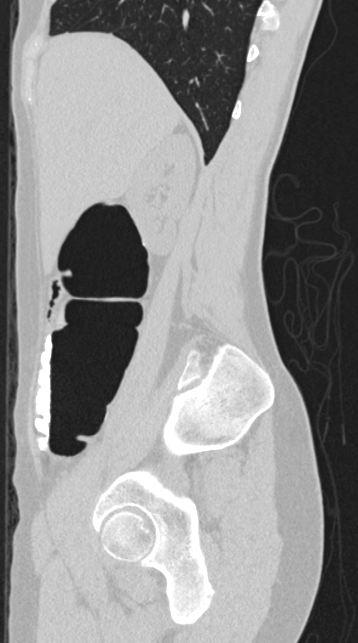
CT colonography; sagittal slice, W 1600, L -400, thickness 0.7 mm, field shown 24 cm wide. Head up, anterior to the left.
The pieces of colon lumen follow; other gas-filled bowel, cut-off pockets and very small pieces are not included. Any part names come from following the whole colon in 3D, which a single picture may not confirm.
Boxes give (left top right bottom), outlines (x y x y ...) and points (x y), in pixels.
The fluid lies against the anterior wall of the bowel, so the patient is prone.
The plane lies 5 cm right of the midline. The open lumen of the colon shows in 2 places.
| Part | Place | Width | Content |
| --- | --- | --- | --- |
| stretch from the ascending colon to the cecum | (35 300 141 455) | 5.3 cm | fluid fills about 10%, contrast-tagged, about 1210 HU, up to 12 mm deep, fluid at (35 334 52 450) |
| right colic (hepatic) flexure running into the ascending colon | (58 204 148 297) | 5.0 cm | filled with gas |